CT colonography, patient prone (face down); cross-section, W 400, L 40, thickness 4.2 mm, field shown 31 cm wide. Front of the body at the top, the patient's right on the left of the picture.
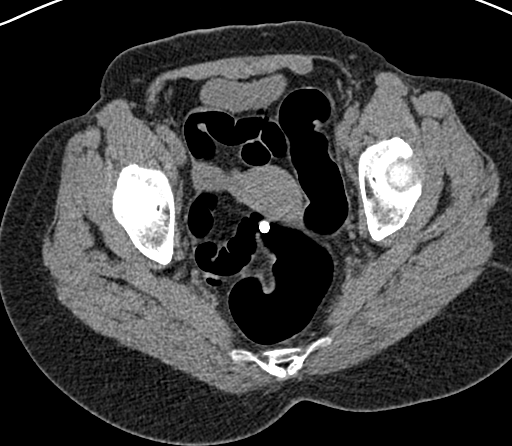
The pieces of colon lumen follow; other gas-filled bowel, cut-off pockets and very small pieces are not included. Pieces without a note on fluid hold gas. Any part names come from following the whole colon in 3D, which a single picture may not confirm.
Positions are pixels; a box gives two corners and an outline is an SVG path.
The slice lies about 10 cm below the top of the iliac crests. 2 separate pieces of colon lumen.
| Part | Side | Place | Width | Content |
| --- | --- | --- | --- | --- |
| rectum near the sigmoid colon | - | outline M271 226L278 232L297 235L322 251L329 261L330 275L302 327L281 339L261 342L251 338L237 322L230 298L234 288L246 280L254 281L264 296L279 288L275 267L278 251L266 235Z | 3.1 cm | gas-filled; some tagged residue lies along the wall |
| sigmoid colon | on the patient's left | outline M305 90L318 92L326 101V116L314 117L309 122L310 131L325 141V153L337 169L346 204L343 219L330 230L317 229L306 220L312 199L300 181L292 152L294 143L280 119L284 102L292 94Z | 2.3 cm | gas |